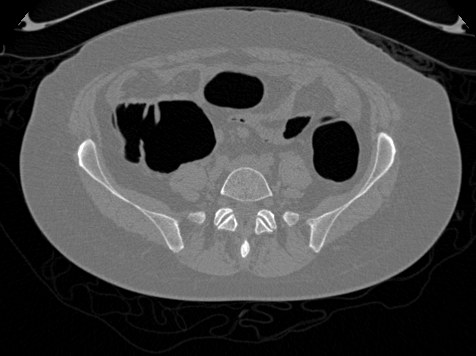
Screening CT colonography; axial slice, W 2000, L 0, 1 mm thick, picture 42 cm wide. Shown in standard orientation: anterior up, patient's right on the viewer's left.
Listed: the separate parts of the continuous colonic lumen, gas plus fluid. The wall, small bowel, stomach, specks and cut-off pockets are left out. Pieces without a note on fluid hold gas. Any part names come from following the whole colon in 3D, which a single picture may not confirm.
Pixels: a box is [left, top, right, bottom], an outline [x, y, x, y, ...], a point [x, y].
Position: prone (lying on the front), as the fluid layers on the front side.
The slice lies about 3 cm below the top of the iliac crests. 3 separate pieces of colon lumen.
Cecum, on the patient's right, at [115, 93, 215, 172]: 5.7 cm wide, fluid fills about 10%, not tagged, about 40 HU, fluid at outline [145, 93, 154, 94, 159, 97, 167, 94, 180, 94, 183, 96, 191, 97, 197, 102, 195, 103, 189, 100, 160, 101, 158, 103, 160, 112, 158, 114, 154, 111, 153, 105, 150, 105, 147, 109, 145, 109, 145, 103, 130, 103, 125, 107, 123, 103, 116, 109, 116, 111, 115, 110, 115, 105, 117, 102, 131, 96]. Sigmoid colon, near the midline, at [204, 72, 262, 107]: 3.0 cm wide. Sigmoid-descending junction, on the patient's left, at [313, 121, 358, 181]: 3.9 cm wide.
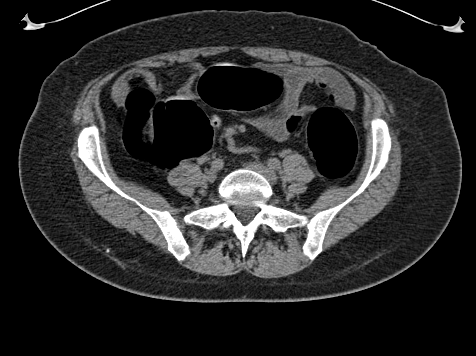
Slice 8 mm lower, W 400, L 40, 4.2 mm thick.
5 separate pieces of colon lumen.
Sigmoid colon, on the patient's right, at outline [126, 132, 133, 133, 135, 137, 135, 144, 141, 148, 141, 151, 139, 153, 136, 154, 128, 150, 124, 141]: 1.0 cm wide. Sigmoid colon, on the patient's right, at [127, 93, 152, 116]: 1.6 cm wide. Cecum, on the patient's right, at [154, 93, 212, 166]: 4.4 cm wide, 5% of it is fluid, not tagged, about 80 HU, fluid at [164, 93, 192, 107]. Sigmoid colon, across the midline, at [199, 63, 280, 109]: 4.0 cm wide, a trace of fluid. Sigmoid-descending junction, on the patient's left, at [309, 108, 356, 175]: 3.9 cm wide.
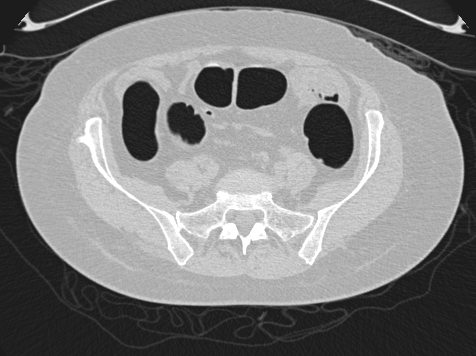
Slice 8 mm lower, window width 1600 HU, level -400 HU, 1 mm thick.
The open lumen of the colon shows in 5 places.
Sigmoid colon, on the patient's right, at [122, 82, 158, 160]: 3.0 cm wide. Cecum, on the patient's right, at [168, 103, 204, 143]: 2.3 cm wide. Sigmoid colon, near the midline, at [195, 63, 232, 106]: 3.1 cm wide. Sigmoid colon, near the midline, at [236, 63, 286, 108]: 3.6 cm wide, fluid fills about 5%, not tagged, about 50 HU, up to 5 mm deep, fluid at [249, 63, 270, 68]. Sigmoid-descending junction, on the patient's left, at [304, 104, 352, 167]: 3.8 cm wide.